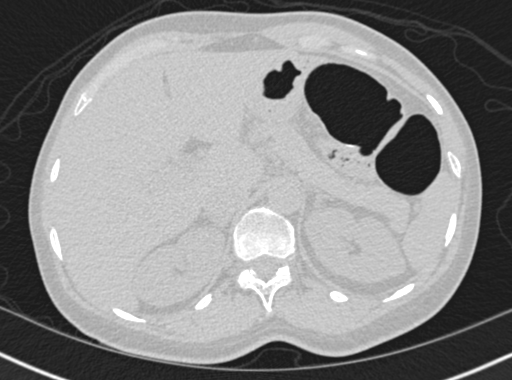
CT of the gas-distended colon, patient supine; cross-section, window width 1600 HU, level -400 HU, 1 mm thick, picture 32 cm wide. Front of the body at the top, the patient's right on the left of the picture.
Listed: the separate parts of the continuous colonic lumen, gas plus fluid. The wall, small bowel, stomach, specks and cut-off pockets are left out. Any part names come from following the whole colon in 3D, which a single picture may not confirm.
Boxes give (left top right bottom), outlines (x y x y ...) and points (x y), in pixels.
Level: about 15 cm above the iliac crests. 2 separate pieces of colon lumen.
| Part | Side | Place | Width | Content |
| --- | --- | --- | --- | --- |
| splenic flexure running into the transverse colon | on the patient's left | outline (327 64 344 65 366 74 384 88 387 101 393 99 400 105 401 116 368 154 361 152 360 145 333 136 308 102 306 81 314 70) | 4.2 cm | filled with gas |
| splenic flexure | on the patient's left | (376 115 439 194) | 3.6 cm | filled with gas |